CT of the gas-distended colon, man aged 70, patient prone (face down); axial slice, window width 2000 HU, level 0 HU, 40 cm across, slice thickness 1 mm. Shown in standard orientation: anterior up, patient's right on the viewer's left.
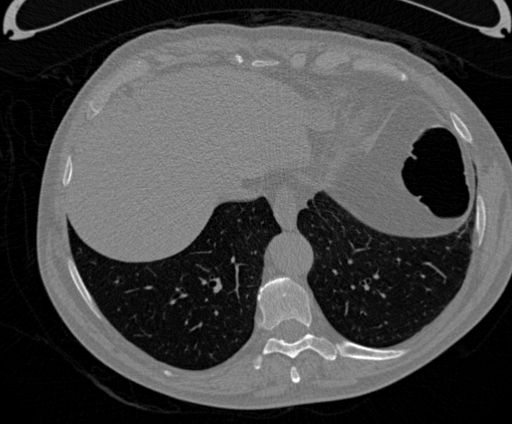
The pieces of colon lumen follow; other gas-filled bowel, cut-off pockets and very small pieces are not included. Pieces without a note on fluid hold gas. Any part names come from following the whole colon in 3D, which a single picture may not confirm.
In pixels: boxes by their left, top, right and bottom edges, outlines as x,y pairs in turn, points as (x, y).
Height: about 21 cm above the iliac crests. The open lumen of the colon shows in one place.
| Part | Side | Place | Width |
| --- | --- | --- | --- |
| splenic flexure | on the patient's left | (l=402, t=128, r=468, b=216) | 4.0 cm |